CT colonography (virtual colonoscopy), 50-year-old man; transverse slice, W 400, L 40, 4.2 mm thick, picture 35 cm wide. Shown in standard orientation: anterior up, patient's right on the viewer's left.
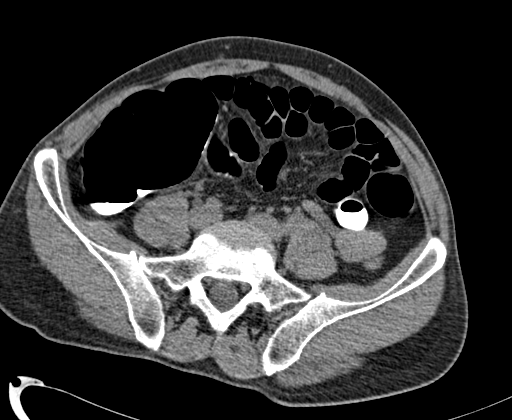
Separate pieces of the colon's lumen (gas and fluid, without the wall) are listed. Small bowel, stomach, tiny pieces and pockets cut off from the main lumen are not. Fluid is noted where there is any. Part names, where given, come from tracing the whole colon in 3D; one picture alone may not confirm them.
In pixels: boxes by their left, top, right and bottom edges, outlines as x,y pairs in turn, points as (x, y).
Position: supine, as the fluid layers on the posterior side.
Level: about 4 cm below the top of the iliac crests. Colon lumen: 2 pieces.
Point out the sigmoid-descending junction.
On the patient's left, (l=368, t=174, r=411, b=215), 2.7 cm wide.
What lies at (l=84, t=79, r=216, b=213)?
Ascending colon near the cecum, 5.3 cm wide, about 5% fluid, tagged bright, near 790 HU, up to 10 mm deep, fluid at (l=137, t=188, r=153, b=194) and (l=91, t=199, r=132, b=213).
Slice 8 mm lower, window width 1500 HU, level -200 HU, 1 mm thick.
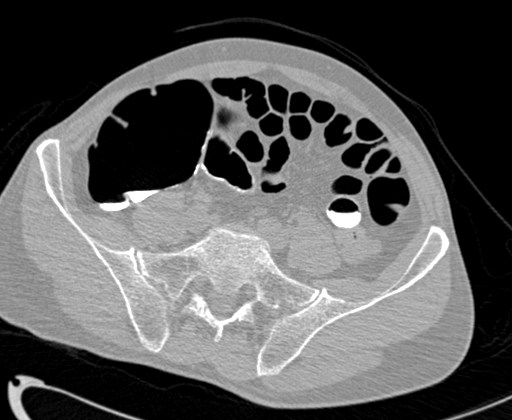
2 separate pieces of colon lumen.
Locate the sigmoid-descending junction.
On the patient's left, (l=368, t=177, r=408, b=224), 1.9 cm wide.
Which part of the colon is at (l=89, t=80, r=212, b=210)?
Ascending colon near the cecum, 5.3 cm wide, about 5% fluid, contrast-tagged, about 2060 HU, fluid at (l=98, t=189, r=160, b=210).
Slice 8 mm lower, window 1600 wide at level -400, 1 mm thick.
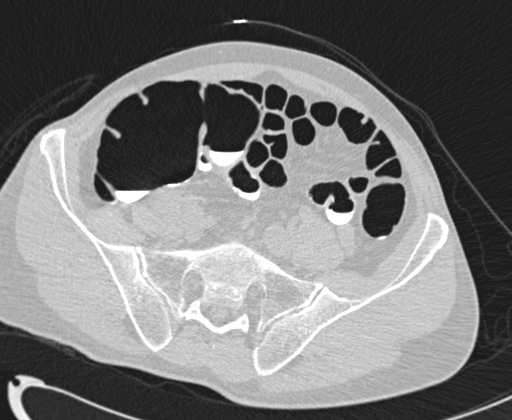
The open lumen of the colon shows in 3 places.
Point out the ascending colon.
On the patient's right, (l=95, t=174, r=112, b=199), 0.7 cm wide; stretch from the ascending colon to the cecum, on the patient's right, outline (184,81,199,84,197,92,203,103,208,85,216,85,230,95,242,95,255,106,257,123,244,142,242,153,226,165,213,162,211,147,204,144,208,132,204,120,197,131,194,169,183,183,163,183,133,201,119,199,117,189,97,168,103,131,116,139,122,135,107,124,107,118,134,94,147,105,149,98,143,90,149,86), 5.2 cm wide, about 5% fluid, contrast-tagged, about 1040 HU, up to 12 mm deep, fluid at (l=210, t=149, r=242, b=165) and (l=116, t=189, r=152, b=202).
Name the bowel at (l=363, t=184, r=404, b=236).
Sigmoid-descending junction, 2.4 cm wide.